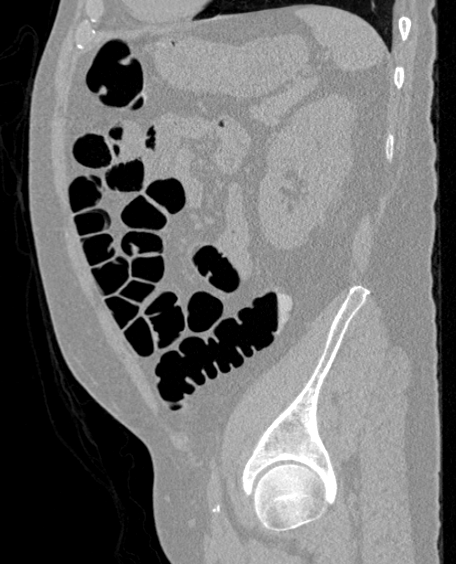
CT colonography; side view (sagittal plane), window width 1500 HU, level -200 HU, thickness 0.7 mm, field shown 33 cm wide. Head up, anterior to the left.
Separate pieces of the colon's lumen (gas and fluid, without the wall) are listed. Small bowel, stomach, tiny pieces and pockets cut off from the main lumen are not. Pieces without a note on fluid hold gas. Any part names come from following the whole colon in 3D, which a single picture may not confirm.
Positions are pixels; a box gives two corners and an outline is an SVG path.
Position: supine (face up), as the fluid layers on the back side.
The plane lies 9 cm left of the midline. 2 separate pieces of colon lumen.
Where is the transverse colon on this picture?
Outline M110 41L121 42L127 46L129 53L117 61L120 65L126 66L135 60L141 71L140 90L121 106L105 104L100 96L107 94V87L101 84L95 92L91 90L86 80L97 54Z, 2.4 cm wide.
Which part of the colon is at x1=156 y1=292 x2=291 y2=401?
Sigmoid colon near the descending colon, 2.5 cm wide, about 5% fluid, about 200 HU, up to 12 mm deep, fluid at x1=275 y1=292 x2=291 y2=329.